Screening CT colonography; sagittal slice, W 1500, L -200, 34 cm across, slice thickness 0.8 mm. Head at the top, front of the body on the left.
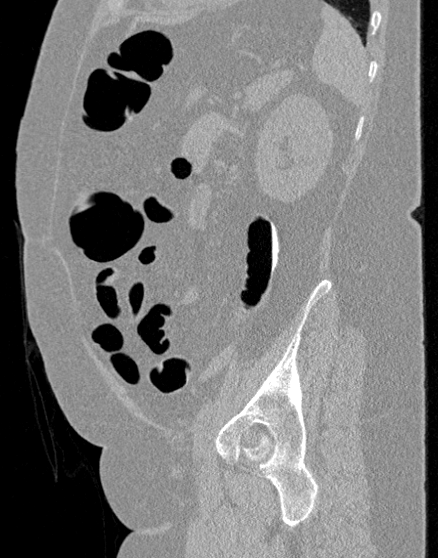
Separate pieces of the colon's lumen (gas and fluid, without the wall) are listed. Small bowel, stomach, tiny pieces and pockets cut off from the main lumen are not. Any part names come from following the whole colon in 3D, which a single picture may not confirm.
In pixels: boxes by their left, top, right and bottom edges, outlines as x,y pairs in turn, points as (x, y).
Position: supine, as the fluid layers on the back side.
The plane lies 9 cm left of the midline. The open lumen of the colon shows in 5 places.
| Part | Place | Width | Content |
| --- | --- | --- | --- |
| transverse colon | (l=70, t=192, r=143, b=261) | 4.4 cm | no fluid |
| transverse colon | (l=84, t=70, r=149, b=130) | 3.3 cm | filled with gas |
| transverse colon near the left colic (splenic) flexure | (l=108, t=31, r=171, b=80) | 3.2 cm | filled with gas |
| sigmoid colon | (l=150, t=358, r=187, b=391) | 1.9 cm | no fluid |
| descending colon near the sigmoid colon | outline (258,219,274,226,278,250,275,265,269,271,263,292,256,303,248,304,242,299,242,292,248,289,246,285,250,276,247,271,249,268,247,258,251,251,248,232,250,225) | 2.2 cm | fluid fills about 15%, tagged bright, near 780 HU, up to 7 mm deep, fluid at (l=270, t=224, r=278, b=268) |